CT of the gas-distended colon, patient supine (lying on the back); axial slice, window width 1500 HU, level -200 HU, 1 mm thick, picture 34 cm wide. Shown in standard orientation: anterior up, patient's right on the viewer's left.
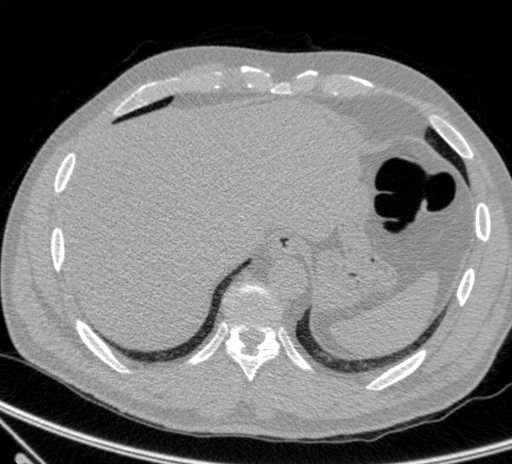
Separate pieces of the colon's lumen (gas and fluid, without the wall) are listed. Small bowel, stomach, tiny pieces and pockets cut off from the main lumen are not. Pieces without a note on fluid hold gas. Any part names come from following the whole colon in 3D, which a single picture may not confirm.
Pixels: a box is [left, top, right, bottom], an outline [x, y, x, y, ...], a point [x, y].
The slice lies about 22 cm above the top of the iliac crests. The open lumen of the colon shows in one place.
1. Left colic (splenic) flexure, on the patient's left: outline [395, 158, 419, 167, 427, 180, 446, 173, 454, 184, 453, 197, 445, 206, 430, 210, 424, 196, 412, 220, 395, 231, 385, 225, 387, 222, 399, 222, 398, 217, 381, 215, 375, 206, 378, 195, 391, 195, 394, 192, 378, 189, 376, 177, 382, 166]; 2.4 cm wide.